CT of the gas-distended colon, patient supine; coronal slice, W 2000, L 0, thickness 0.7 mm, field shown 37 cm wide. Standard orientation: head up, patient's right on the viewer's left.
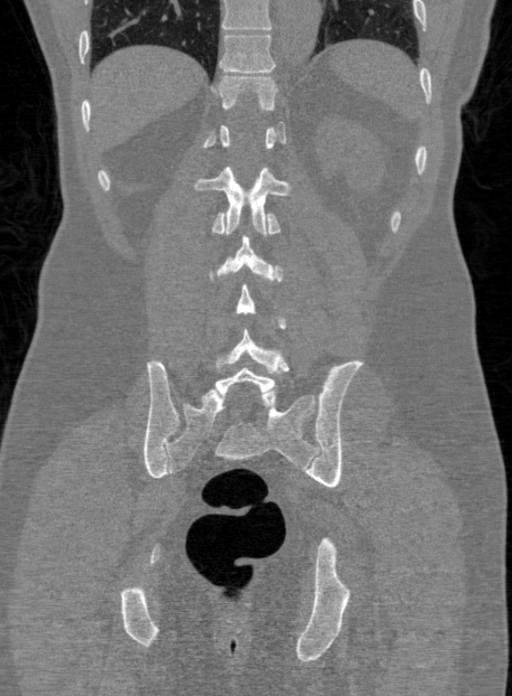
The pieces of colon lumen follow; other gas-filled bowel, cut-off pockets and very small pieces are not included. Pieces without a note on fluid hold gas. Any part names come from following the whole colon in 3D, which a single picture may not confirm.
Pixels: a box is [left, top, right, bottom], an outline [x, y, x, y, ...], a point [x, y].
The open lumen of the colon shows in one place.
1. Colon, near the midline: outline [238, 469, 263, 481, 266, 495, 259, 500, 262, 504, 272, 502, 279, 509, 284, 536, 270, 554, 233, 559, 236, 567, 251, 567, 250, 578, 244, 584, 216, 584, 200, 573, 189, 557, 187, 536, 195, 521, 204, 516, 243, 517, 256, 506, 214, 506, 203, 498, 203, 490, 212, 479]; 3.8 cm wide.